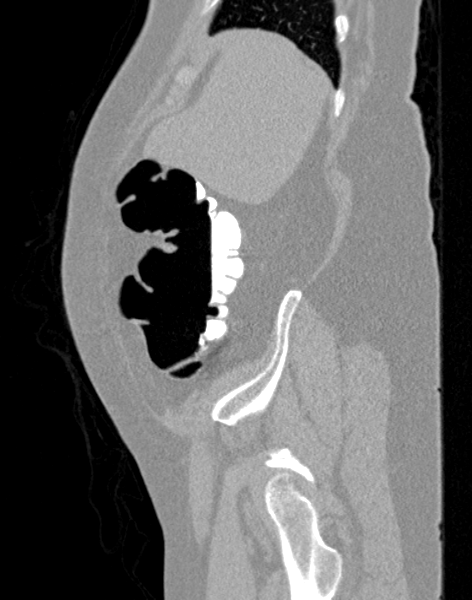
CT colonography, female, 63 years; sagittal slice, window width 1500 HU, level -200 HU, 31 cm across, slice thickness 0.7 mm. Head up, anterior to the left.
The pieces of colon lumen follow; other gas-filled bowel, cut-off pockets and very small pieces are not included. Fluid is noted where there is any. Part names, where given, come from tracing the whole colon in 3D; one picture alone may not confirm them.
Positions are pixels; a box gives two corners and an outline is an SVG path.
Patient supine: fluid settles along the posterior wall.
The plane lies 11 cm right of the midline. Colon lumen: 2 pieces.
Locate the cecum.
x1=172 y1=362 x2=200 y2=377, 0.6 cm wide.
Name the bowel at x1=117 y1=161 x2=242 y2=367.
Ascending colon near the cecum, 4.3 cm wide, about 20% fluid, contrast-tagged, about 1000 HU, up to 23 mm deep, fluid at x1=195 y1=180 x2=204 y2=200, x1=207 y1=198 x2=242 y2=303, x1=215 y1=306 x2=227 y2=316 and x1=204 y1=319 x2=225 y2=333.